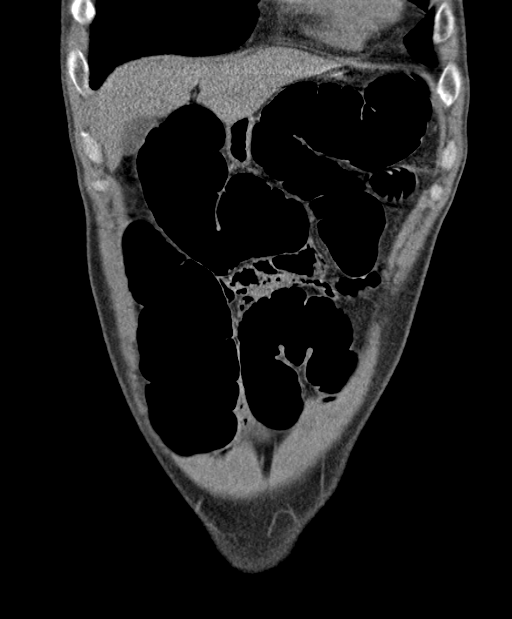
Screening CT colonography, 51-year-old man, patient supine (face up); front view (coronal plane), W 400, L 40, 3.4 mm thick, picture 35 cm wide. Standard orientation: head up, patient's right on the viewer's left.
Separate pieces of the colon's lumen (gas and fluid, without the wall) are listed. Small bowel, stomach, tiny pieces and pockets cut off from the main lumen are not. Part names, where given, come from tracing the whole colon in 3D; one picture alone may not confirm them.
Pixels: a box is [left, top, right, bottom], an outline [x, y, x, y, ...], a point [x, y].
Colon lumen: 4 pieces.
Ascending colon near the cecum, on the patient's right, at [125, 223, 237, 450]: 5.7 cm wide, gas-filled, no fluid. Transverse colon running into the hepatic flexure, on the patient's right, at outline [187, 107, 206, 110, 220, 123, 223, 132, 221, 145, 209, 150, 222, 157, 226, 169, 221, 187, 213, 191, 214, 230, 223, 233, 219, 208, 222, 197, 229, 193, 229, 182, 235, 176, 250, 175, 262, 181, 270, 193, 280, 191, 284, 200, 296, 203, 302, 210, 306, 236, 298, 248, 237, 257, 232, 267, 231, 261, 227, 262, 221, 274, 190, 255, 160, 225, 146, 198, 138, 168, 139, 154, 152, 130, 160, 129, 172, 115]: 5.1 cm wide, filled with gas. Sigmoid colon, near the midline, at [240, 289, 351, 427]: 3.5 cm wide, filled with gas. Transverse colon near the splenic flexure, on the patient's left, at outline [395, 76, 414, 82, 429, 106, 417, 145, 401, 158, 363, 167, 349, 156, 314, 148, 302, 134, 290, 134, 299, 147, 362, 184, 358, 192, 381, 208, 374, 260, 364, 273, 350, 274, 320, 232, 328, 217, 318, 215, 312, 203, 328, 193, 303, 198, 268, 172, 253, 153, 255, 129, 276, 97, 298, 83, 314, 85, 316, 96, 327, 85, 353, 90, 361, 99, 362, 122, 365, 106, 378, 111, 366, 90]: 3.9 cm wide, gas only.